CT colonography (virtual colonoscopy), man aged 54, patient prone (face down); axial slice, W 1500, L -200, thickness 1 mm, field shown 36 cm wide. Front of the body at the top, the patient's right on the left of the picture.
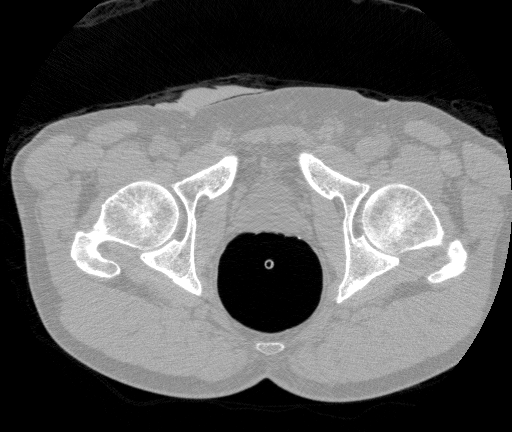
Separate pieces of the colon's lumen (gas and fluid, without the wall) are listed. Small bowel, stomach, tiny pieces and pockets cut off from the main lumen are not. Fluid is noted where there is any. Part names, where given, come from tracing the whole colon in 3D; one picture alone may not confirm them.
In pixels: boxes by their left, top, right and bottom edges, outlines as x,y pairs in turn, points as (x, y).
Level: about 17 cm below the top of the iliac crests. The open lumen of the colon shows in one place.
Rectum, across the midline, at (l=218, t=233, r=321, b=332): 6.8 cm wide.